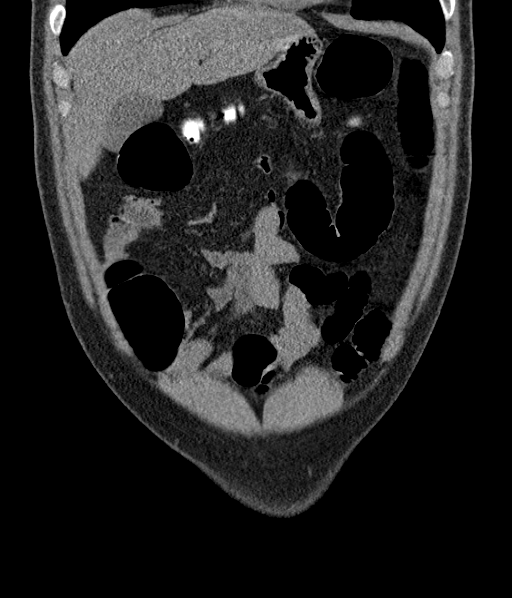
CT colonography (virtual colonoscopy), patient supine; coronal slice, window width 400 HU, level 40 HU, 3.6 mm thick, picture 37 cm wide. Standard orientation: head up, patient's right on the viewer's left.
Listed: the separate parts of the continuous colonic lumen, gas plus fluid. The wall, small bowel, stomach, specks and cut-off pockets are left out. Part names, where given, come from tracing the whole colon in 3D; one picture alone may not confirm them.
Positions are pixels; a box gives two corners and an outline is an SVG path.
Colon lumen: 11 pieces.
1. Cecum, on the patient's right: outline M123 263H129L136 267L138 270L118 282L111 283L109 279V273L111 268Z; 1.2 cm wide; gas only.
2. Cecum, on the patient's right: x1=110 y1=276 x2=182 y2=366; 4.3 cm wide; no fluid.
3. Transverse colon near the hepatic flexure, on the patient's right: x1=119 y1=125 x2=190 y2=188; 3.7 cm wide; gas only.
4. Transverse colon, on the patient's right: x1=183 y1=119 x2=201 y2=140; 1.3 cm wide; fluid-filled, almost no gas, tagged (680 HU).
5. Transverse colon, near the midline: x1=225 y1=108 x2=234 y2=120; 0.7 cm wide; mostly fluid.
6. Sigmoid colon, near the midline: x1=233 y1=337 x2=273 y2=383; 2.1 cm wide; filled with gas.
7. Transverse colon, on the patient's left: outline M358 134L374 140L386 161L392 208L386 225L365 250L347 258L323 256L309 250L293 231L289 212L294 205L288 199L297 185L312 188L329 218L327 227H332L335 237L340 238L337 215L346 203L342 177L346 167L358 164L346 162L343 149L348 139Z; 3.4 cm wide; gas-filled, no fluid.
8. Transverse colon near the left colic (splenic) flexure, on the patient's left: x1=317 y1=36 x2=390 y2=96; 4.0 cm wide; no fluid.
9. Sigmoid colon, on the patient's left: outline M343 346L350 347L364 364L359 365L358 369L351 372L353 374L352 377L344 371L337 369L335 366L334 356Z; 1.6 cm wide; filled with gas.
10. Sigmoid colon, on the patient's left: outline M375 313H379L382 316L386 324V331L382 335L377 346L375 358H372L364 351L358 349L360 345L354 341V337L356 335L355 331L357 324L365 321L367 317Z; 1.9 cm wide; gas only.
11. Descending colon running into the left colic (splenic) flexure, on the patient's left: x1=401 y1=65 x2=429 y2=154; 2.0 cm wide; gas-filled, no fluid.